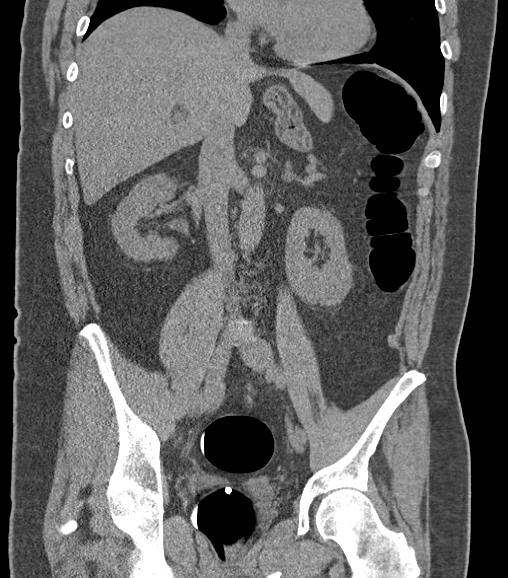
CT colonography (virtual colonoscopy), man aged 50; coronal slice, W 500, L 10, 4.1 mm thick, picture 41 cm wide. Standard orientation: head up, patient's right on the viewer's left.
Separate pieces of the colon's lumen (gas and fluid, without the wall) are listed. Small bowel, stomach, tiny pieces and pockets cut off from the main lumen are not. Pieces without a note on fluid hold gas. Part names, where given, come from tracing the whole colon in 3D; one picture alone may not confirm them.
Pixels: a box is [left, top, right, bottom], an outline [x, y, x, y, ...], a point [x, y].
The fluid lies against the right wall of the bowel, so the patient is in right lateral decubitus (on the right side).
Colon lumen: 7 pieces.
1. Rectum: outline [220, 490, 224, 490, 226, 500, 232, 491, 242, 496, 252, 511, 249, 526, 242, 534, 238, 534, 233, 540, 221, 541, 221, 554, 189, 517, 194, 506]; 3.4 cm wide; about 5% fluid, tagged (580 HU), up to 8 mm deep, fluid at [189, 506, 198, 525].
2. Sigmoid colon near the rectum, near the midline: [205, 416, 272, 470]; 4.3 cm wide.
3. Descending colon running into the left colic (splenic) flexure, on the patient's left: [343, 71, 421, 152]; 4.3 cm wide.
4. Descending colon, on the patient's left: [366, 194, 405, 234]; 2.5 cm wide.
5. Descending colon, on the patient's left: [370, 234, 413, 290]; 3.1 cm wide.
6. Descending colon, on the patient's left: [371, 178, 397, 190]; 1.1 cm wide.
7. Descending colon, on the patient's left: [373, 156, 400, 174]; 1.5 cm wide.